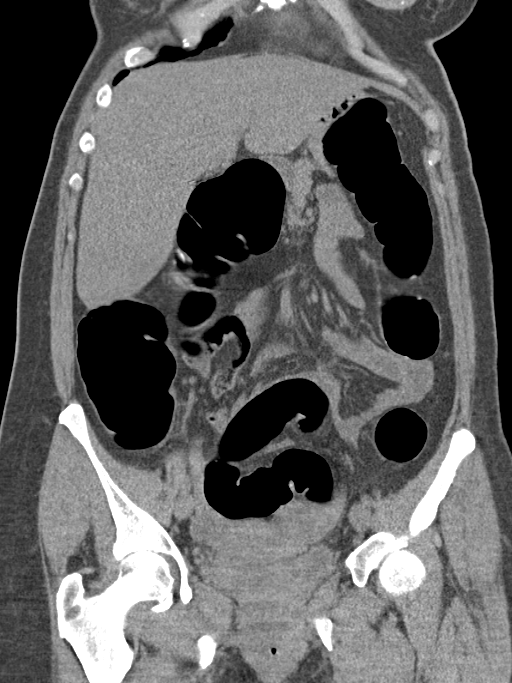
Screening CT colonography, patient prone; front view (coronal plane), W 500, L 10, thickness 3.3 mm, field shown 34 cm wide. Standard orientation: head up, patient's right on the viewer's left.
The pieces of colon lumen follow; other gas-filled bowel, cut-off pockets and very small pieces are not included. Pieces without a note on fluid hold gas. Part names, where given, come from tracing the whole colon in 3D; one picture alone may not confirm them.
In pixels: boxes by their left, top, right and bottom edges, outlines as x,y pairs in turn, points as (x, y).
8 separate pieces of colon lumen.
1. Ascending colon, on the patient's right: (l=78, t=302, r=174, b=447); 5.3 cm wide.
2. Right colic (hepatic) flexure, near the midline: (l=179, t=161, r=283, b=267); 4.6 cm wide.
3. Transverse colon, on the patient's right: (l=185, t=296, r=210, b=320); 1.3 cm wide.
4. Sigmoid colon, across the midline: outline (288,451,311,453,324,461,330,479,324,495,311,496,308,484,298,490,295,480,288,477,285,484,291,494,289,499,265,514,231,517,208,500,205,485,210,466,232,467,236,472,234,485,239,488,244,478,258,470,271,470,276,459); 2.7 cm wide.
5. Sigmoid colon, near the midline: outline (295,380,312,383,325,399,324,411,314,426,304,428,301,423,310,416,296,409,278,432,263,444,242,457,228,456,224,451,227,447,225,436,239,413,279,383); 2.6 cm wide.
6. Splenic flexure running into the transverse colon, on the patient's left: outline (364,101,376,102,383,108,383,120,393,135,398,164,403,165,425,197,430,245,416,271,401,272,388,263,387,246,376,233,379,220,371,221,365,215,356,192,340,178,339,164,330,161,325,152,324,141,331,129); 4.2 cm wide.
7. Junction of the sigmoid and descending colon, on the patient's left: (l=376, t=410, r=425, b=459); 3.1 cm wide.
8. Transverse colon, on the patient's left: (l=384, t=301, r=437, b=357); 3.4 cm wide.